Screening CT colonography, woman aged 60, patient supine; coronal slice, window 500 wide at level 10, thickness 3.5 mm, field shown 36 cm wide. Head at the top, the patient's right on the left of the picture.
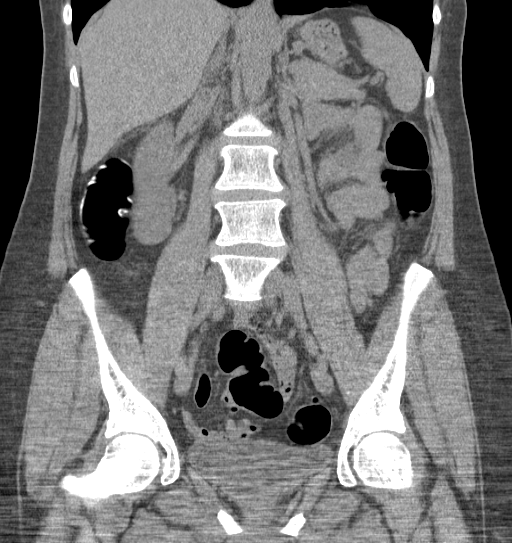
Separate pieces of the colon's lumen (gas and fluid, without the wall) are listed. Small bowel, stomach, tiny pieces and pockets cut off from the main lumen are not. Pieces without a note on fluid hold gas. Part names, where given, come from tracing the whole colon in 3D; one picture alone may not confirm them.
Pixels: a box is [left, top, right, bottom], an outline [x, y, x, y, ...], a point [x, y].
5 separate pieces of colon lumen.
1. Right colic (hepatic) flexure running into the ascending colon, on the patient's right: [82, 161, 131, 257]; 2.9 cm wide; a trace of fluid.
2. Sigmoid colon, near the midline: outline [232, 331, 240, 332, 244, 336, 240, 342, 242, 344, 256, 344, 260, 356, 257, 367, 266, 373, 266, 377, 261, 378, 256, 385, 258, 388, 271, 387, 271, 393, 279, 395, 281, 405, 276, 415, 262, 415, 235, 400, 230, 388, 231, 381, 249, 375, 254, 367, 252, 364, 249, 367, 247, 362, 241, 362, 229, 370, 223, 369, 219, 360, 222, 339]; 1.8 cm wide.
3. Sigmoid colon, on the patient's left: outline [306, 408, 324, 409, 329, 416, 327, 432, 312, 442, 298, 441, 298, 439, 294, 438, 290, 433, 291, 428, 294, 428, 294, 430, 302, 436, 308, 436, 307, 428, 304, 425, 303, 419, 299, 415, 300, 411]; 1.8 cm wide.
4. Descending colon, on the patient's left: [383, 172, 429, 210]; 2.4 cm wide.
5. Descending colon, on the patient's left: [387, 123, 427, 167]; 2.5 cm wide.